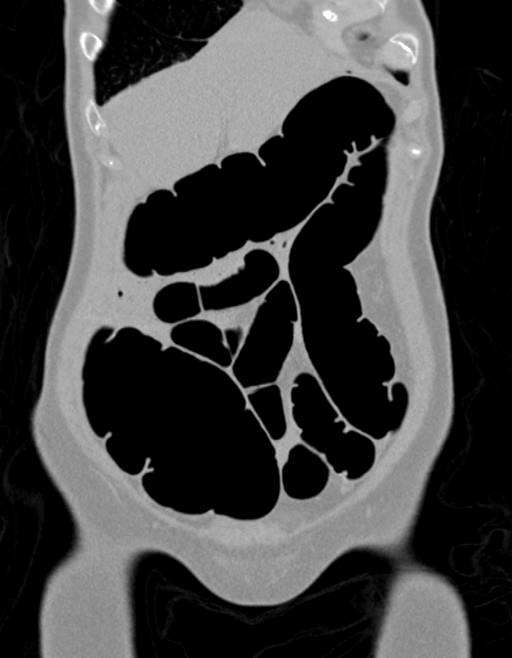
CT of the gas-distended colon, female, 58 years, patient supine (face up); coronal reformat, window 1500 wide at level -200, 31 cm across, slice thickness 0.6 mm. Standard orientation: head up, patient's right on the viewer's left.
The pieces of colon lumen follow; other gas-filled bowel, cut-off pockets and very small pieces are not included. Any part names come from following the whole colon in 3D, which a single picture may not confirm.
In pixels: boxes by their left, top, right and bottom edges, outlines as x,y pairs in turn, points as (x, y).
Colon lumen: 3 pieces.
1. Colon, on the patient's right: (l=83, t=328, r=279, b=518); 6.8 cm wide; no fluid.
2. Colon, across the midline: outline (343,76,371,85,394,121,382,146,385,179,377,224,366,245,341,267,355,285,361,313,355,321,367,319,388,343,393,373,381,382,387,400,393,400,396,384,406,393,399,425,380,438,348,421,313,364,289,263,303,227,321,206,335,203,338,186,355,184,348,180,351,169,360,167,361,156,380,146,383,137,371,134,361,150,351,141,352,150,342,150,342,171,323,199,297,224,263,241,248,238,237,249,213,255,205,266,171,273,151,268,139,275,125,259,131,215,150,194,168,190,176,197,178,181,207,165,220,169,227,156,243,152,265,167,260,148,284,137,283,123,298,102); 5.1 cm wide; no fluid.
3. Colon, on the patient's left: outline (300,374,309,374,317,382,337,415,332,421,344,424,343,433,356,432,373,445,372,463,360,476,348,477,347,469,335,471,326,453,302,438,303,429,294,418,295,403,292,401,292,389,299,385,295,381); 2.3 cm wide; gas only.